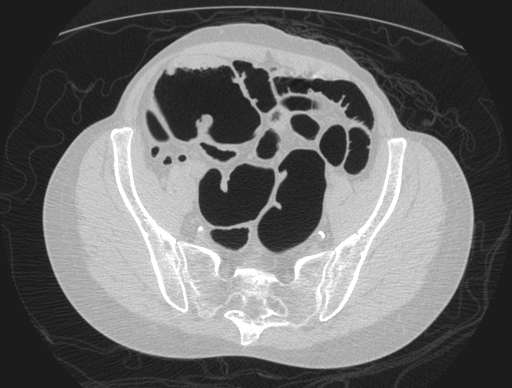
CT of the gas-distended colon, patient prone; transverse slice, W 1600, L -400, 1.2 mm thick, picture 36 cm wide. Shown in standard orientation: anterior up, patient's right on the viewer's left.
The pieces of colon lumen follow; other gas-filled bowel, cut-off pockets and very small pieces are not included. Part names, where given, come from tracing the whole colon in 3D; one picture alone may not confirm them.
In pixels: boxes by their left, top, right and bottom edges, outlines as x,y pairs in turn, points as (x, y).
Height: about 6 cm below the iliac crests. The open lumen of the colon shows in 4 places.
1. Colonic loop, on the patient's right: (l=147, t=112, r=166, b=139); 0.8 cm wide; filled with gas.
2. Colonic loop, on the patient's right: (l=155, t=67, r=259, b=142); 3.5 cm wide; gas only.
3. Colonic loop, near the midline: (l=199, t=164, r=273, b=225); 2.9 cm wide; filled with gas.
4. Colonic loop: outline (295,150,314,151,323,161,325,186,321,211,316,225,303,240,273,250,260,239,258,226,271,208,282,208,276,197,288,172,285,168,279,171,279,166); 3.1 cm wide; gas-filled, no fluid.